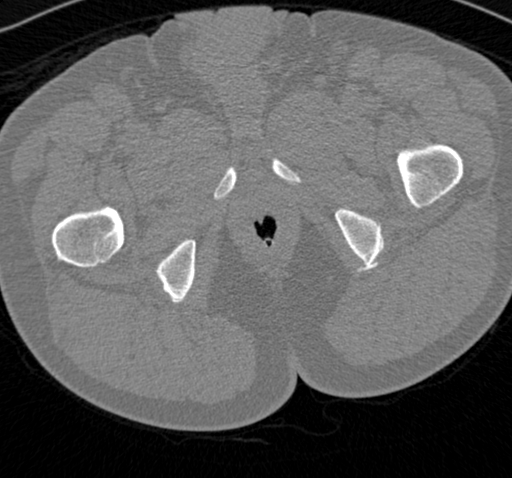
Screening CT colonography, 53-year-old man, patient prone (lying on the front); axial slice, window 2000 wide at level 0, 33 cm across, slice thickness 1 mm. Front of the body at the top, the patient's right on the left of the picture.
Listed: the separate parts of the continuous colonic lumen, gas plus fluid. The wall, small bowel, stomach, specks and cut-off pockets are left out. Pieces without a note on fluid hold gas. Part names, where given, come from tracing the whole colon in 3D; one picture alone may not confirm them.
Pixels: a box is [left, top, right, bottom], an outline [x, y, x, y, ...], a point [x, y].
The slice lies about 18 cm below the iliac crests. Colon lumen: one piece.
1. Rectum, near the midline: [255, 217, 275, 237]; 0.8 cm wide.